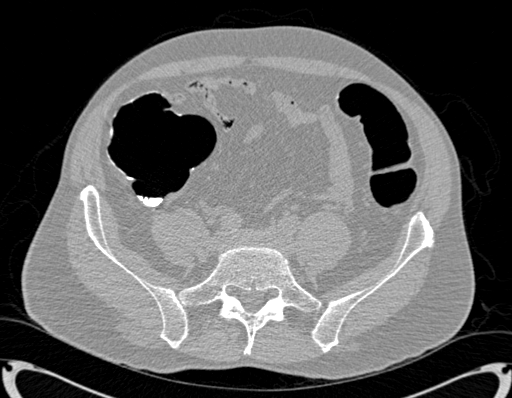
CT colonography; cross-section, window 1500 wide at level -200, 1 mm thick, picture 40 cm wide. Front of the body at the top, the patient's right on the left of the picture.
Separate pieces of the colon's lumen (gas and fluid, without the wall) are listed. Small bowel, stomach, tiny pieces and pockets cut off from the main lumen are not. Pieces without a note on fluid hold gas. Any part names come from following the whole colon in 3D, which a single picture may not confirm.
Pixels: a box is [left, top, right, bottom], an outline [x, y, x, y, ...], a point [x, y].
Position: supine (lying on the back), as the fluid layers on the posterior side.
Height: about 4 cm below the iliac crests. The open lumen of the colon shows in 3 places.
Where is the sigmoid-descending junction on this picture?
Sigmoid colon near the descending colon, on the patient's left, outline [352, 84, 369, 86, 394, 106, 407, 134, 405, 141, 410, 154, 406, 160, 373, 169, 373, 148, 360, 121, 362, 116, 359, 113, 352, 116, 340, 107, 341, 91], 3.1 cm wide; on the patient's left, [370, 169, 415, 206], 2.5 cm wide.
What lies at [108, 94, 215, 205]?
Cecum, 5.8 cm wide, a little fluid, tagged (2040 HU), up to 9 mm deep, fluid at [137, 195, 162, 205].